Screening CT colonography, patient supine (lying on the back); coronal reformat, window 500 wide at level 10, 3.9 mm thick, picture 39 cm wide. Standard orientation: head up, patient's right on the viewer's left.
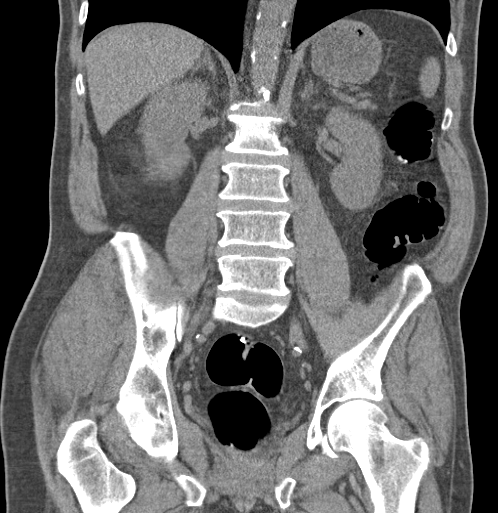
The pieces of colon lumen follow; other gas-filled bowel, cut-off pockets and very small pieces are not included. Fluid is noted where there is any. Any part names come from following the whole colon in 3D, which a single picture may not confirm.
Positions are pixels; a box gives two corners and an outline is an SVG path.
Colon lumen: 5 pieces.
1. Rectosigmoid region, near the midline: outline M230 336L236 337L243 345L240 351L243 364L247 363L253 349L260 348L256 345L258 344L273 351L281 368L275 392L264 394L259 391L253 384L252 376L244 383L230 384L218 383L211 378L207 369L208 357L219 340Z; 2.7 cm wide; gas, with bright residue at its wall.
2. Rectum: x1=210 y1=392 x2=266 y2=445; 3.3 cm wide.
3. Descending colon near the sigmoid colon, on the patient's left: outline M407 197H414L418 205L423 200L433 206L432 199L438 205L441 222L435 223L436 231L426 237L422 230L420 240L417 241H411L410 233L405 231L402 234L404 242L398 233H394L390 247L392 250L402 247L401 253L386 262L372 259L367 253L370 250L365 246L364 240L374 217L390 204Z; 2.5 cm wide.
4. Descending colon, on the patient's left: x1=384 y1=105 x2=432 y2=160; 2.6 cm wide.
5. Descending colon, on the patient's left: x1=419 y1=183 x2=434 y2=196; 1.1 cm wide.